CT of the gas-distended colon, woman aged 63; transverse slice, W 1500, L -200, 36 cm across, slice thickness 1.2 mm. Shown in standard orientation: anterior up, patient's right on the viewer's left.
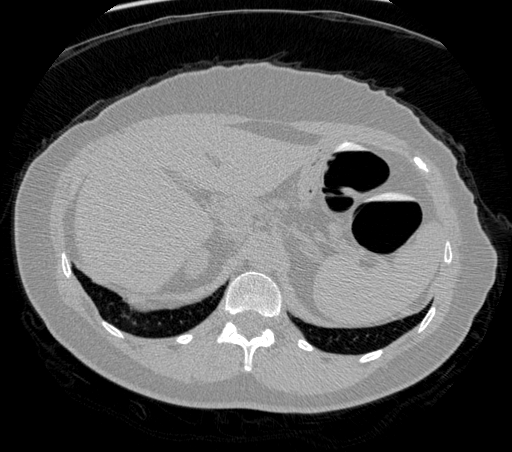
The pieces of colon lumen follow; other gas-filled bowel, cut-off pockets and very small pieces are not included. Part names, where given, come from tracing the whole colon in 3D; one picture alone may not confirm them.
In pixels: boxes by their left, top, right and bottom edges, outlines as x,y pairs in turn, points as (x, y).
The fluid lies against the front wall of the bowel, so the patient is prone.
The slice lies about 13 cm above the top of the iliac crests. 3 separate pieces of colon lumen.
1. Transverse colon near the left colic (splenic) flexure, on the patient's left: (l=323, t=142, r=388, b=194); 2.9 cm wide; 10% of it is fluid, tagged bright, near 370 HU, up to 8 mm deep, fluid at (l=335, t=142, r=367, b=152).
2. Left colic (splenic) flexure, on the patient's left: (l=326, t=197, r=352, b=211); 1.0 cm wide; filled with gas.
3. Descending colon near the left colic (splenic) flexure, on the patient's left: (l=352, t=194, r=421, b=253); 3.8 cm wide; about 10% fluid, contrast-tagged, about 340 HU, up to 6 mm deep, fluid at (l=369, t=194, r=414, b=201).